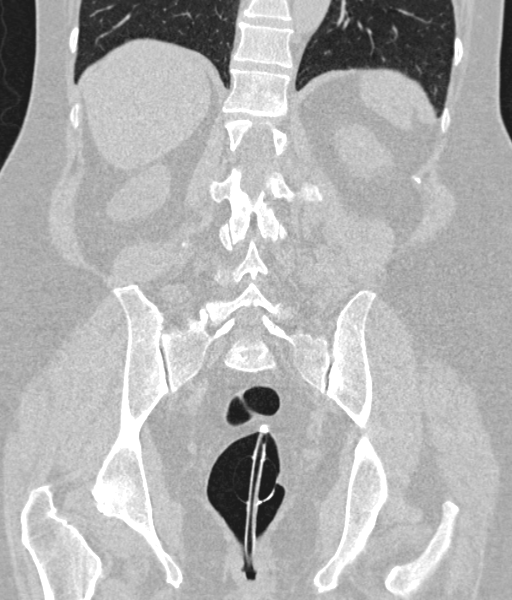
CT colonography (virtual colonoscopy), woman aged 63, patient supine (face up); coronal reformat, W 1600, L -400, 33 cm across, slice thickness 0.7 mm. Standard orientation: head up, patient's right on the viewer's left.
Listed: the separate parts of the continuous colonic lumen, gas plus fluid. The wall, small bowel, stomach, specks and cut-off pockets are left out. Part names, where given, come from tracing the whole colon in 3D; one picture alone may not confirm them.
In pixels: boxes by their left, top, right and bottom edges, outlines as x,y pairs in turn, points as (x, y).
4 separate pieces of colon lumen.
1. Rectum, near the midline: outline (254,433,258,433,249,455,251,465,247,500,241,501,245,504,242,543,212,505,207,490,213,466,219,456,237,440); 2.6 cm wide; gas-filled, no fluid.
2. Rectosigmoid region, near the midline: (l=227, t=399, r=248, b=424); 1.1 cm wide; filled with gas.
3. Sigmoid colon, near the midline: (l=244, t=387, r=278, b=414); 1.7 cm wide; no fluid.
4. Rectum near the sigmoid colon, near the midline: outline (268,434,275,445,278,460,278,471,274,484,283,488,283,495,273,517,262,532,256,535,258,508,260,504,268,501,275,492,274,486,267,496,261,500,259,498,263,465,268,458,266,457,267,443,263,442,262,438,265,436,266,442); 1.1 cm wide; gas-filled; some tagged residue lies along the wall.